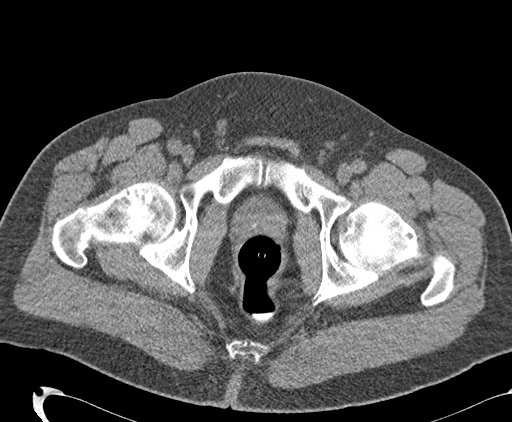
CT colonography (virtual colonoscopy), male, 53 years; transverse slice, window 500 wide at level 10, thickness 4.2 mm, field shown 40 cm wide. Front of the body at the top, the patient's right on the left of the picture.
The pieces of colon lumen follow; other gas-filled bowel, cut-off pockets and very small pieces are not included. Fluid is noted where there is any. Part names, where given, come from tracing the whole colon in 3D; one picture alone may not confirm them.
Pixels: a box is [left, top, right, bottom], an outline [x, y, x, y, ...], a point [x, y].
Patient supine (lying on the back): fluid settles along the back wall.
The slice lies about 16 cm below the iliac crests. Colon lumen: one piece.
1. Rectum, near the midline: outline [258, 238, 271, 241, 279, 253, 277, 267, 264, 278, 264, 296, 271, 307, 271, 314, 265, 319, 254, 318, 244, 307, 246, 282, 249, 275, 242, 269, 239, 259, 245, 244]; 3.1 cm wide; about 10% fluid, contrast-tagged, about 500 HU, up to 8 mm deep, fluid at [249, 310, 271, 319].
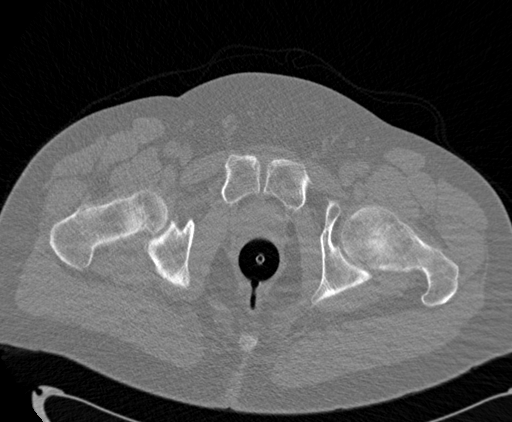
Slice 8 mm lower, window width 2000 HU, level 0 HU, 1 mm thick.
One piece of colon lumen.
1. Rectum, near the midline: outline [253, 241, 271, 243, 278, 254, 276, 269, 269, 277, 259, 279, 253, 289, 252, 280, 244, 274, 239, 265, 241, 250, 245, 245]; 3.0 cm wide.
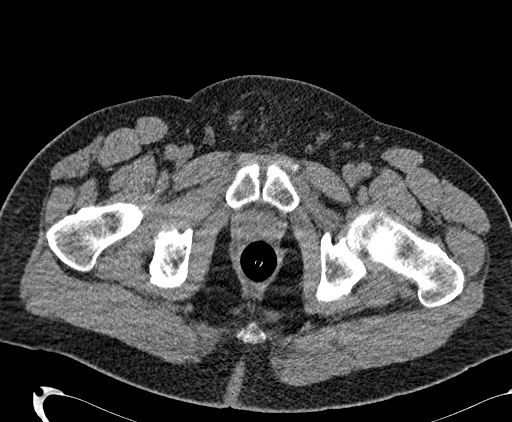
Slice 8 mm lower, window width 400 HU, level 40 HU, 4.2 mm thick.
One piece of colon lumen.
1. Rectum, near the midline: [242, 243, 274, 277]; 2.5 cm wide.